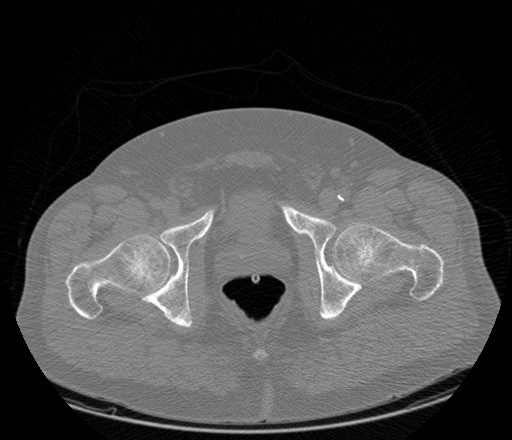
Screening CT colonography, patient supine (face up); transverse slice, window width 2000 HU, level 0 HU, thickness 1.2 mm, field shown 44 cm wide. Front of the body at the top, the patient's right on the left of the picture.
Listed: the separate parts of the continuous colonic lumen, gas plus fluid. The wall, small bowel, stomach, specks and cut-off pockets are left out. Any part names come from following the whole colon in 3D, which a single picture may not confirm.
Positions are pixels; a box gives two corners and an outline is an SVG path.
Height: about 17 cm below the iliac crests. The open lumen of the colon shows in one place.
| Part | Side | Place | Width | Content |
| --- | --- | --- | --- | --- |
| rectum | near the midline | outline M262 276H270L280 281L284 289L269 312L259 319H255L253 316H249L234 298H230L223 288L229 282L241 278H250L253 284H258Z | 2.8 cm | gas-filled, no fluid |